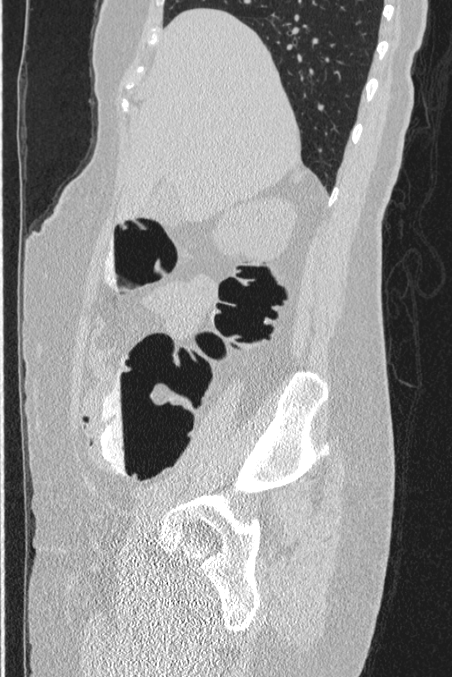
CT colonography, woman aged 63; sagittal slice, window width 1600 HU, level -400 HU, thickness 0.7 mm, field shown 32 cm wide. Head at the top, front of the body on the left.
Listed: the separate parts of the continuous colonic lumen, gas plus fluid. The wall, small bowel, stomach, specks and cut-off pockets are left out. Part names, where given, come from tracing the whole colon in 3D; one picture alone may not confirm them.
Positions are pixels; a box gives two corners and an outline is an SVG path.
Position: prone (face down), as the fluid layers on the anterior side.
The plane lies 7 cm right of the midline. 4 separate pieces of colon lumen.
1. Cecum near the ascending colon: outline M156 333L171 339V361L176 367L181 365L179 352L183 348L192 361L198 362L195 353L208 363L211 377L196 407L190 398L166 383L154 384L148 395L151 402L156 406H181L192 415V428L186 433V446L173 464L141 480L134 471L130 475L117 471L102 456L100 438L104 428L97 418L101 412V388L112 386V375L132 370L130 365H121V359H129L137 344Z; 5.0 cm wide; fluid fills about 20%, tagged bright, near 340 HU, up to 21 mm deep, fluid at x1=120 y1=359 x2=127 y2=365 and x1=97 y1=372 x2=126 y2=472.
2. Transverse colon: x1=104 y1=219 x2=176 y2=290; 3.4 cm wide; 15% of it is fluid, tagged bright, near 250 HU, up to 10 mm deep, fluid at x1=104 y1=240 x2=117 y2=290.
3. Ascending colon: x1=196 y1=332 x2=225 y2=357; 1.4 cm wide; gas only.
4. Ascending colon near the hepatic flexure: x1=215 y1=266 x2=285 y2=341; 2.4 cm wide; filled with gas.